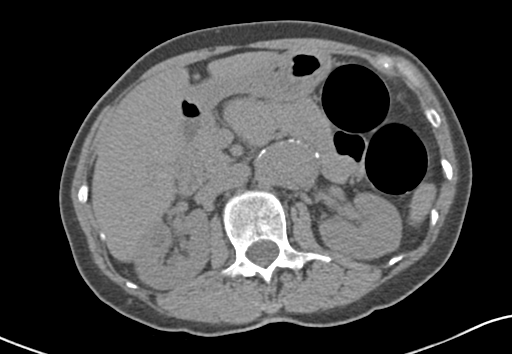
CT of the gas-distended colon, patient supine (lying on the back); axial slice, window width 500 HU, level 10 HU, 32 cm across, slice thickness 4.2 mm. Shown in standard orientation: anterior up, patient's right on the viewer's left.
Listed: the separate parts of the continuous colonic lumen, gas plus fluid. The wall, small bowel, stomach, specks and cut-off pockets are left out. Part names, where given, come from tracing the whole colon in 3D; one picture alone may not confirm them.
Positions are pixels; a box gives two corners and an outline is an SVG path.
Level: about 8 cm above the iliac crests. The open lumen of the colon shows in 2 places.
Transverse colon near the left colic (splenic) flexure, on the patient's left, at x1=323 y1=66 x2=387 y2=130: 3.8 cm wide, gas-filled, no fluid. Descending colon near the left colic (splenic) flexure, on the patient's left, at x1=366 y1=126 x2=425 y2=192: 3.7 cm wide, filled with gas.